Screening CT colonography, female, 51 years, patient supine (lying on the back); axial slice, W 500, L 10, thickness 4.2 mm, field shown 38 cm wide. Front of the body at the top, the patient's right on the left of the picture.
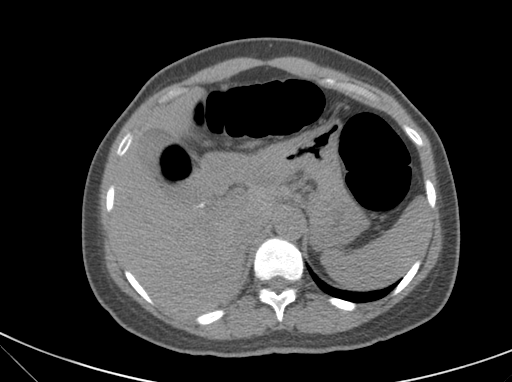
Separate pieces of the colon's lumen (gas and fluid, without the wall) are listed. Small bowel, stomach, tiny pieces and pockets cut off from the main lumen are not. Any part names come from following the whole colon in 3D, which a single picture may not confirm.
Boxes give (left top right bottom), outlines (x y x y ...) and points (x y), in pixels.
Level: about 16 cm above the top of the iliac crests. The open lumen of the colon shows in 3 places.
1. Hepatic flexure, on the patient's right: (164 150 188 176); 1.7 cm wide; no fluid.
2. Transverse colon, across the midline: (207 81 323 136); 3.8 cm wide; filled with gas.
3. Splenic flexure, on the patient's left: (341 114 409 208); 4.2 cm wide; gas-filled, no fluid.